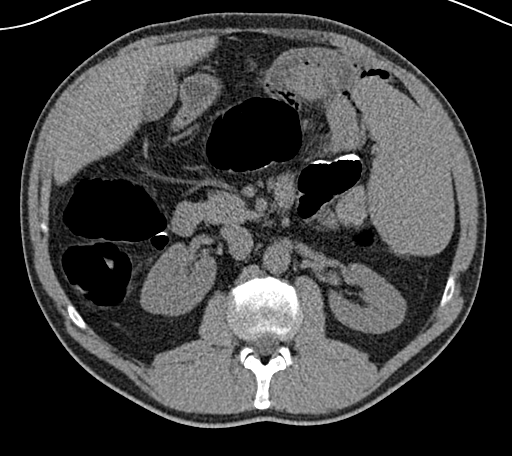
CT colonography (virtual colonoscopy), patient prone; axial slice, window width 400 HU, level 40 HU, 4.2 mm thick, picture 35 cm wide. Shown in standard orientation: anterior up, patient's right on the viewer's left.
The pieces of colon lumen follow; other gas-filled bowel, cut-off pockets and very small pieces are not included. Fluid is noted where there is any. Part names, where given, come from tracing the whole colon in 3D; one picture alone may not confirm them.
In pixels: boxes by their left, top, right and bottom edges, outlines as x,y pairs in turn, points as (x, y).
Height: about 9 cm above the iliac crests. The open lumen of the colon shows in 8 places.
Ascending colon near the hepatic flexure, on the patient's right, at outline (74,248,94,250,115,277,118,276,119,256,122,254,127,258,130,264,129,275,121,285,123,294,118,300,108,304,97,303,94,297,109,289,108,285,83,287,82,278,77,278,73,282,70,280,64,259,66,253): 2.1 cm wide. Transverse colon near the hepatic flexure, on the patient's right, at (l=69, t=180, r=155, b=240): 3.3 cm wide. Ascending colon near the hepatic flexure, on the patient's right, at (l=97, t=244, r=116, b=253): 0.7 cm wide. Hepatic flexure, on the patient's right, at (l=151, t=217, r=164, b=235): 0.6 cm wide. Hepatic flexure, on the patient's right, at (l=152, t=236, r=166, b=248): 0.7 cm wide. Transverse colon, near the midline, at (l=208, t=99, r=300, b=170): 3.7 cm wide. Descending colon, on the patient's left, at (l=299, t=155, r=360, b=192): 2.2 cm wide, about 10% fluid, tagged bright, near 820 HU, up to 5 mm deep, fluid at (l=336, t=155, r=358, b=161) and (l=316, t=160, r=333, b=165). Descending colon, on the patient's left, at outline (315,195,328,199,323,201,311,214,305,216,303,215,299,210,301,206,301,198): 1.1 cm wide.